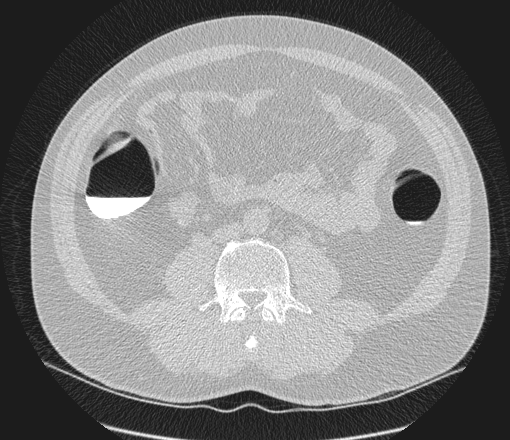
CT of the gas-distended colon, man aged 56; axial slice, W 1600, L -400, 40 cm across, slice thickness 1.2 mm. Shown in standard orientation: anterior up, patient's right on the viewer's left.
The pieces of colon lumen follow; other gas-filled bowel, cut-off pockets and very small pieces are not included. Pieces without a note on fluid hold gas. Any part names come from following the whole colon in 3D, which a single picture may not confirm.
Pixels: a box is [left, top, right, bottom], an outline [x, y, x, y, ...], a point [x, y].
Patient supine (face up): fluid settles along the back wall.
The slice lies about 3 cm above the top of the iliac crests. 2 separate pieces of colon lumen.
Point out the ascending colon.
On the patient's right, [86, 139, 153, 217], 4.6 cm wide, 25% of it is fluid, contrast-tagged, about 1680 HU, up to 18 mm deep, fluid at [87, 195, 147, 217].
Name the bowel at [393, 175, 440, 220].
Descending colon, 3.2 cm wide, gas-filled; some tagged residue lies along the wall.
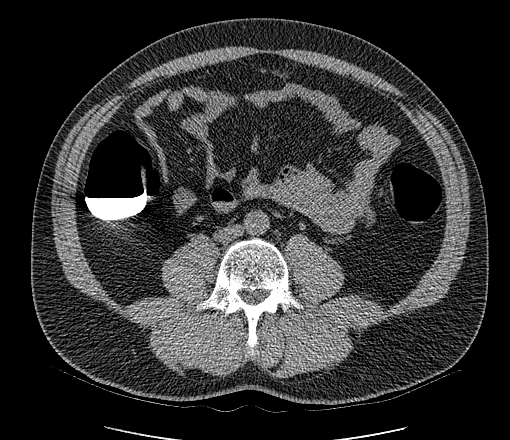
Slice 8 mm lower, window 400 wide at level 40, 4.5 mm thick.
2 separate pieces of colon lumen.
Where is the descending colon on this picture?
On the patient's left, [393, 166, 440, 219], 3.3 cm wide.
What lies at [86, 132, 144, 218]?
Ascending colon, 4.3 cm wide, 30% of it is fluid, tagged (1660 HU), up to 21 mm deep, fluid at [87, 192, 144, 218].
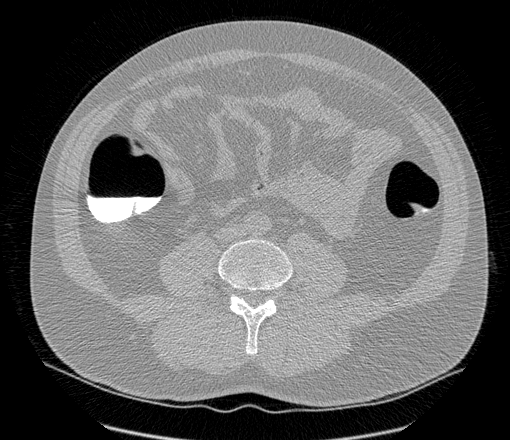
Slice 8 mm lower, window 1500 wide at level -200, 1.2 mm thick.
Colon lumen: 2 pieces.
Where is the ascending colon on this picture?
On the patient's right, [89, 137, 164, 222], 4.7 cm wide, 30% of it is fluid, tagged bright, near 1560 HU, up to 22 mm deep, fluid at [89, 195, 159, 222].
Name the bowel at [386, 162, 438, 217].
Descending colon, 2.9 cm wide.